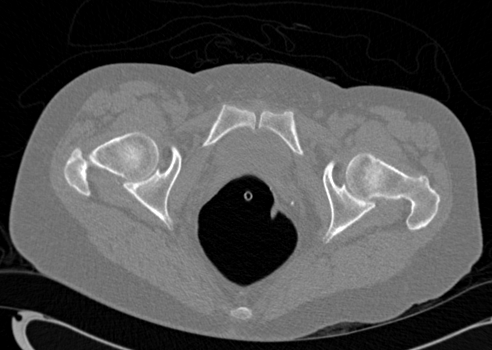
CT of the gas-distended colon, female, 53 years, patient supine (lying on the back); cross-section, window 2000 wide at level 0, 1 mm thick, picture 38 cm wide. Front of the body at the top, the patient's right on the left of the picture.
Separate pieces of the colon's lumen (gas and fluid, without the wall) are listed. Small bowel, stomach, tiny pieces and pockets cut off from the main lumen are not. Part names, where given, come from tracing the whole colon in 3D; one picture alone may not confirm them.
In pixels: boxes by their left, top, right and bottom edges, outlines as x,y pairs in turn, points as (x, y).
The slice lies about 14 cm below the iliac crests. Colon lumen: one piece.
1. Rectum, across the midline: (l=198, t=177, r=296, b=284); 5.7 cm wide; gas only.